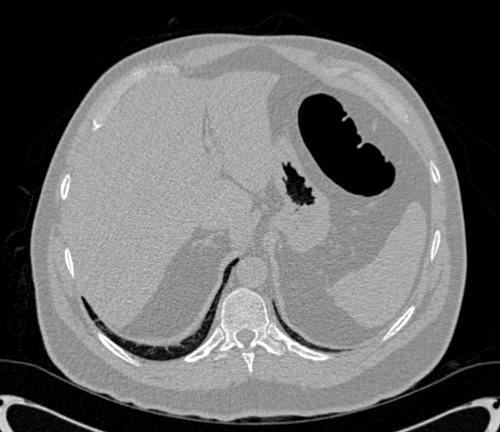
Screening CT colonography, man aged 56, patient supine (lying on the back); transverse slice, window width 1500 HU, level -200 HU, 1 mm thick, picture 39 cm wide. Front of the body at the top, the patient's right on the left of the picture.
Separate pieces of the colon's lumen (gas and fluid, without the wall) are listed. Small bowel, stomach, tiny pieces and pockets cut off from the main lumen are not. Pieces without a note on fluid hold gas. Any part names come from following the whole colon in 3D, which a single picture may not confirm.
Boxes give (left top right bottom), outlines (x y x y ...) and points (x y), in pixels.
Height: about 16 cm above the top of the iliac crests. Colon lumen: one piece.
1. Left colic (splenic) flexure running into the transverse colon, on the patient's left: outline (318 94 332 97 340 104 346 114 340 119 342 122 350 118 360 138 357 149 370 144 385 163 392 165 394 175 388 187 372 195 354 193 323 171 303 139 298 116 302 102); 3.6 cm wide.